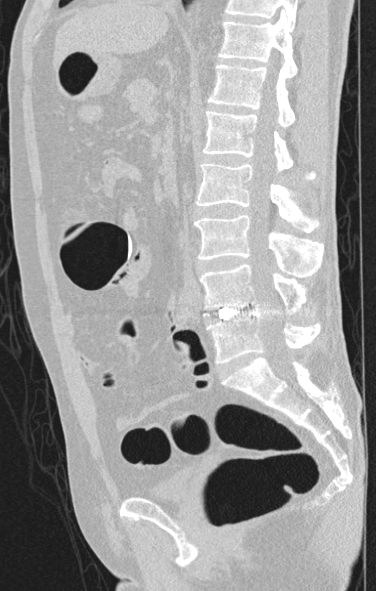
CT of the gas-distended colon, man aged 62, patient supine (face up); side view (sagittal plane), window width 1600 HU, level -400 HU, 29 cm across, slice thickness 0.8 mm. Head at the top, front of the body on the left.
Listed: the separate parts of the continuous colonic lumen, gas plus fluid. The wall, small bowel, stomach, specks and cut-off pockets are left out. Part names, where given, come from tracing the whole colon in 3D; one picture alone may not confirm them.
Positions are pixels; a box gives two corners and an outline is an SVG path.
The plane lies in the midline. 5 separate pieces of colon lumen.
| Part | Place | Width | Content |
| --- | --- | --- | --- |
| transverse colon | x1=60 y1=222 x2=131 y2=289 | 4.2 cm | under 5% fluid, tagged bright, near 1110 HU, up to 4 mm deep, fluid at x1=127 y1=235 x2=131 y2=258 |
| sigmoid colon | x1=121 y1=428 x2=170 y2=463 | 2.6 cm | no fluid |
| sigmoid colon | x1=172 y1=415 x2=209 y2=454 | 2.4 cm | gas only |
| rectum | x1=205 y1=454 x2=318 y2=525 | 4.7 cm | gas-filled, no fluid |
| sigmoid colon near the rectum | x1=216 y1=405 x2=300 y2=450 | 3.0 cm | gas-filled, no fluid |